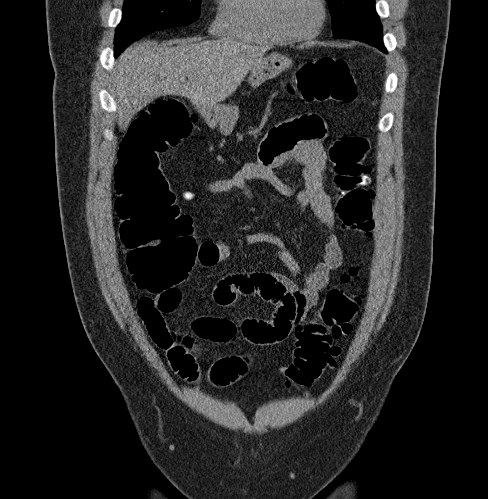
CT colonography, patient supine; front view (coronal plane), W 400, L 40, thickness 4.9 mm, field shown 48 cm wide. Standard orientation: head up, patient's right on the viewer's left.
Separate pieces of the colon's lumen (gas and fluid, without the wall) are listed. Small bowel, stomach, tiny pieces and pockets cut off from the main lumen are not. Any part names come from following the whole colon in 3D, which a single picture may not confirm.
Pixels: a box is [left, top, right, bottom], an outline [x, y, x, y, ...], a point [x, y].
The open lumen of the colon shows in 10 places.
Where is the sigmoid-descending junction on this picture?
On the patient's left, outline [332, 290, 339, 293, 349, 302, 351, 302, 354, 312, 347, 319, 338, 319, 330, 314, 328, 315, 330, 322, 324, 318, 324, 309, 327, 302, 328, 293], 2.2 cm wide, no fluid; on the patient's left, [332, 327, 339, 337], 0.7 cm wide, gas only; on the patient's left, [342, 324, 350, 332], 0.8 cm wide, no fluid.
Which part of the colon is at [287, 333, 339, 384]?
Sigmoid colon, 1.9 cm wide, gas only.
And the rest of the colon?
Stretch from the right colic (hepatic) flexure to the cecum, on the patient's right, outline [158, 101, 177, 103, 190, 123, 186, 135, 174, 134, 178, 141, 175, 144, 166, 137, 163, 149, 149, 151, 157, 159, 155, 170, 174, 197, 168, 207, 176, 206, 178, 213, 172, 219, 176, 221, 183, 215, 191, 220, 190, 233, 171, 238, 192, 238, 195, 255, 184, 278, 152, 291, 137, 284, 128, 257, 132, 251, 157, 247, 168, 238, 153, 237, 135, 246, 123, 242, 121, 226, 132, 218, 121, 217, 115, 208, 117, 199, 124, 195, 115, 187, 115, 169, 130, 127, 143, 114, 151, 116, 150, 107, 157, 106], 4.5 cm wide, no fluid.
Left colic (splenic) flexure, on the patient's left, [299, 58, 352, 98], 2.8 cm wide, gas-filled, no fluid.
Descending colon, on the patient's left, [330, 138, 368, 174], 2.1 cm wide, gas only.
Descending colon, on the patient's left, [337, 178, 358, 188], 0.7 cm wide, gas, with bright residue at its wall.
Descending colon, on the patient's left, outline [357, 189, 365, 192, 371, 191, 373, 194, 372, 196, 369, 194, 363, 201, 365, 204, 369, 204, 369, 212, 371, 214, 370, 216, 358, 222, 353, 220, 350, 224, 348, 224, 340, 217, 340, 214, 344, 213, 346, 210, 344, 208, 338, 209, 338, 206, 344, 197], 2.1 cm wide, no fluid.
Descending colon, on the patient's left, [360, 222, 372, 230], 0.6 cm wide, no fluid.